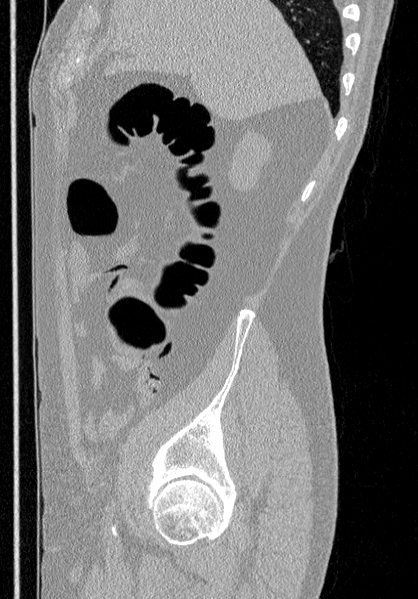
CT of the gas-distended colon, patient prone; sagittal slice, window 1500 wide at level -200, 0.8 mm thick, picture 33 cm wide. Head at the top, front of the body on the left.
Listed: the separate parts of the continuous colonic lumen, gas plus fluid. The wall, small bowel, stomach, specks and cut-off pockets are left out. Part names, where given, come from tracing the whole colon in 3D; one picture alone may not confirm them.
Boxes give (left top right bottom), outlines (x y x y ...) and points (x y), in pixels.
The plane lies 10 cm right of the midline. 7 separate pieces of colon lumen.
1. Transverse colon: (67 179 117 235); 3.5 cm wide; no fluid.
2. Hepatic flexure running into the ascending colon: outline (141 84 168 89 173 101 183 97 190 108 195 103 203 106 209 116 206 126 212 128 213 140 200 152 200 161 190 166 182 162 196 153 193 148 179 155 171 152 169 145 176 139 163 142 164 133 157 131 160 119 154 113 148 133 141 136 132 127 132 135 117 124 127 142 114 139 109 128 110 110); 2.8 cm wide; gas only.
3. Cecum: (109 298 164 348); 3.2 cm wide; gas-filled, no fluid.
4. Cecum near the ascending colon: outline (176 262 183 262 204 270 207 274 207 279 202 285 193 284 196 288 193 294 183 293 184 303 181 305 163 306 157 301 155 295 162 282 164 270 167 266); 2.4 cm wide; gas-filled, no fluid.
5. Ascending colon: outline (185 168 185 176 188 178 194 178 200 175 203 175 206 178 206 181 201 185 201 187 209 188 209 193 207 197 191 200 190 197 192 195 192 192 185 186 183 186 179 178 179 171); 1.1 cm wide; no fluid.
6. Ascending colon near the cecum: (180 244 213 266); 1.5 cm wide; no fluid.
7. Ascending colon: (194 202 219 226); 1.6 cm wide; no fluid.